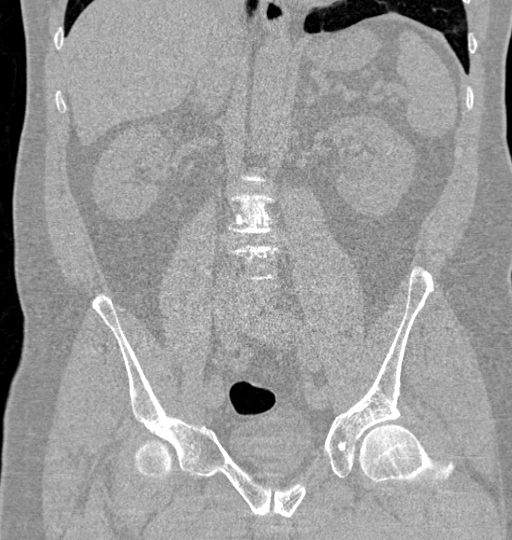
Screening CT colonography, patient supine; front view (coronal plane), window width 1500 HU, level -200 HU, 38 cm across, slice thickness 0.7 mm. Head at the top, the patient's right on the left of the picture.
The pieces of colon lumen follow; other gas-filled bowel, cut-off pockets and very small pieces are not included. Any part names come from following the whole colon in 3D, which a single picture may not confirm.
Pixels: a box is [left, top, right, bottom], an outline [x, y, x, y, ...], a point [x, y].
The open lumen of the colon shows in one place.
1. Colon, near the midline: [230, 382, 274, 414]; 2.1 cm wide; filled with gas.